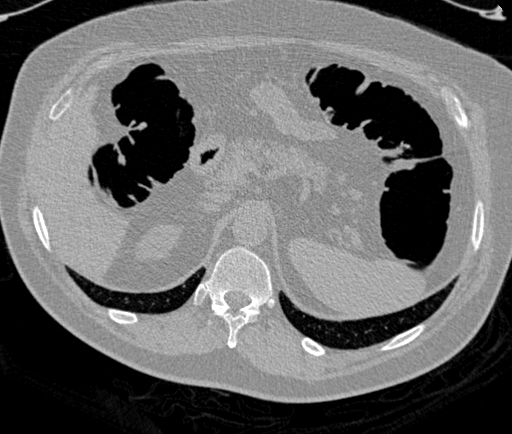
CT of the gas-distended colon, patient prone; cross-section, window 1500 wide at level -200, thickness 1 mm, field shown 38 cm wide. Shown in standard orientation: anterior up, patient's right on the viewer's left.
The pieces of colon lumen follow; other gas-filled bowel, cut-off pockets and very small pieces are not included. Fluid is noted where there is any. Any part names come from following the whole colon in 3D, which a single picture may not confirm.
In pixels: boxes by their left, top, right and bottom edges, outlines as x,y pairs in turn, points as (x, y).
The slice lies about 16 cm above the top of the iliac crests. 3 separate pieces of colon lumen.
1. Transverse colon running into the right colic (hepatic) flexure, on the patient's right: outline (148,64,163,71,154,77,156,80,173,83,177,95,191,106,194,135,182,167,165,182,147,174,150,187,137,181,136,184,148,194,139,201,133,193,127,193,134,203,123,206,110,188,101,186,93,156,110,144,117,153,117,163,126,165,119,141,126,137,134,145,130,132,140,132,148,124,142,120,133,126,137,123,134,118,123,124,116,115,121,104,114,105,112,91,134,69); 3.8 cm wide.
2. Splenic flexure running into the transverse colon, on the patient's left: outline (334,64,362,74,355,95,378,82,382,88,394,87,409,96,437,128,441,152,425,157,400,157,413,148,411,145,402,139,394,147,379,146,383,137,368,138,364,131,371,118,361,120,351,129,346,121,333,123,336,111,330,105,323,109,321,99,313,95,310,85,320,70); 3.5 cm wide.
3. Descending colon running into the splenic flexure, on the patient's left: (l=380, t=158, r=451, b=267); 4.8 cm wide.